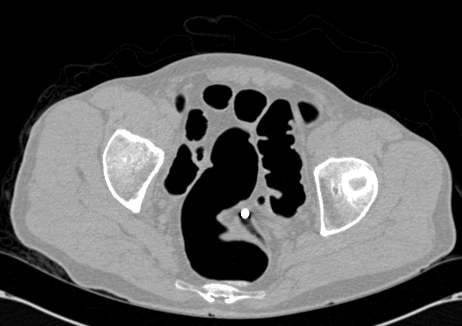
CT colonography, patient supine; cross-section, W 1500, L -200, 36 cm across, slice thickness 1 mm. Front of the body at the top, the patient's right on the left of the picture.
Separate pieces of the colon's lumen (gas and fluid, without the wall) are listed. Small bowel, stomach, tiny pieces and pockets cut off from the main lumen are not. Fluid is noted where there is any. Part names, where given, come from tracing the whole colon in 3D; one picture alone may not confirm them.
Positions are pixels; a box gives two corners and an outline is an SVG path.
Height: about 11 cm below the iliac crests. Colon lumen: 3 pieces.
| Part | Side | Place | Width | Content |
| --- | --- | --- | --- | --- |
| rectum near the sigmoid colon | near the midline | outline M232 128L248 134L247 141L257 156V171L249 195L215 215L225 228L217 237L223 242L252 244L267 258L261 274L240 286L232 279L204 276L192 267L181 219L186 197L205 170L214 165L211 155L217 139Z | 3.5 cm | a little fluid, contrast-tagged, about 210 HU, up to 5 mm deep, fluid at x1=233 y1=280 x2=250 y2=286 |
| sigmoid colon | on the patient's left | outline M277 100H284L289 105L292 118L287 124L291 128L284 133L293 137L289 148L294 150L301 162L298 182L302 186L304 200L289 216L277 213L272 208L270 197L278 200L283 193L267 184L265 176L271 171L263 166L264 155L258 147L260 140L269 139L266 135L258 134L259 122Z | 2.5 cm | gas |
| sigmoid colon | on the patient's left | x1=299 y1=103 x2=317 y2=121 | 1.1 cm | gas |